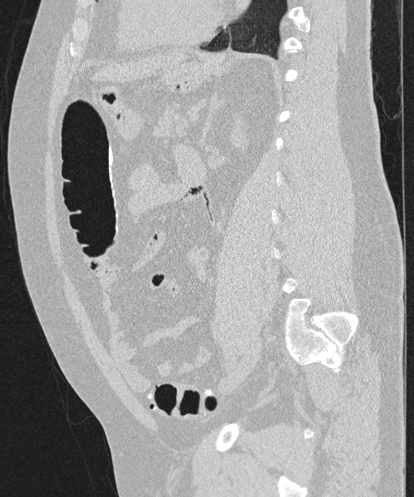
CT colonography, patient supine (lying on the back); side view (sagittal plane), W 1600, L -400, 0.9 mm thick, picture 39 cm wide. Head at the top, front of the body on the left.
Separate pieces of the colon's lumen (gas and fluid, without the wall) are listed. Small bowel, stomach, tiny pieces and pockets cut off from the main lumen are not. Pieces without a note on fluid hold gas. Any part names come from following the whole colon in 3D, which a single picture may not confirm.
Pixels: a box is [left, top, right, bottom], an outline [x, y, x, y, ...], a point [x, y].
The plane lies 5 cm left of the midline. Colon lumen: 4 pieces.
| Part | Place | Width | Content |
| --- | --- | --- | --- |
| loop of colon | [62, 101, 117, 256] | 4.5 cm | a little fluid, tagged bright, near 800 HU, up to 5 mm deep, fluid at [108, 155, 112, 163] |
| loop of colon | [155, 384, 175, 414] | 2.0 cm | gas |
| loop of colon | [180, 390, 198, 414] | 1.6 cm | gas |
| loop of colon | [205, 397, 216, 410] | 0.9 cm | gas |